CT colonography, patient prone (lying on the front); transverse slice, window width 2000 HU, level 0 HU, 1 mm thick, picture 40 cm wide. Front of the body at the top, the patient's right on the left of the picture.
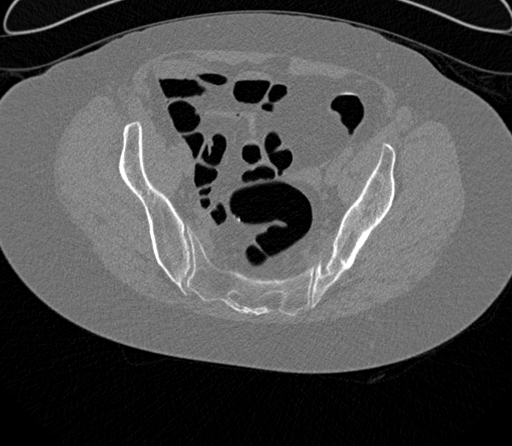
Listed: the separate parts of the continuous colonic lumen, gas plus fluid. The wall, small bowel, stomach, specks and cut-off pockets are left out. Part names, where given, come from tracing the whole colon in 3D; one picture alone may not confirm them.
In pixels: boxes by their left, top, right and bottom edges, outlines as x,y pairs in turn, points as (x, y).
Level: about 9 cm below the top of the iliac crests. 4 separate pieces of colon lumen.
Colonic loop, near the midline, at outline (270,183,284,183,300,192,308,201,311,214,306,232,272,254,268,254,256,238,270,227,285,228,287,223,278,218,244,222,232,212,230,205,235,192): 2.9 cm wide, no fluid. Colonic loop, near the midline, at (l=247, t=246, r=265, b=263): 1.0 cm wide, filled with gas. Colonic loop, near the midline, at outline (271,133,275,134,280,142,273,149,272,152,276,153,287,150,290,152,291,155,290,163,281,170,280,174,278,173,278,167,271,161,265,146,266,138): 1.3 cm wide, filled with gas. Colonic loop, on the patient's left, at outline (339,96,354,96,358,99,362,106,362,116,358,123,352,129,351,133,348,127,343,123,341,114,337,110,333,109,331,106,332,102): 1.8 cm wide, gas-filled; some tagged residue lies along the wall.